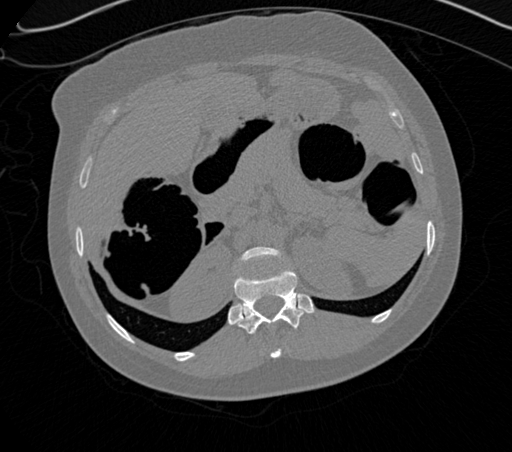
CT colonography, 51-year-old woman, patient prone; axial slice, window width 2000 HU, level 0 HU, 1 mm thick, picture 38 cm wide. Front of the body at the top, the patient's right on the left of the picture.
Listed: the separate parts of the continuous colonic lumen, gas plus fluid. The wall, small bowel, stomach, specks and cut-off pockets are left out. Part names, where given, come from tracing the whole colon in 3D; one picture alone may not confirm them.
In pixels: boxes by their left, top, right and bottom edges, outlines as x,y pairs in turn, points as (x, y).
The slice lies about 13 cm above the iliac crests. 3 separate pieces of colon lumen.
| Part | Side | Place | Width | Content |
| --- | --- | --- | --- | --- |
| transverse colon running into the hepatic flexure | on the patient's right | (l=104, t=178, r=200, b=298) | 3.5 cm | gas only |
| transverse colon near the left colic (splenic) flexure | on the patient's left | (l=299, t=124, r=364, b=181) | 4.0 cm | no fluid |
| descending colon near the left colic (splenic) flexure | on the patient's left | (l=363, t=162, r=415, b=224) | 3.1 cm | gas-filled, no fluid |